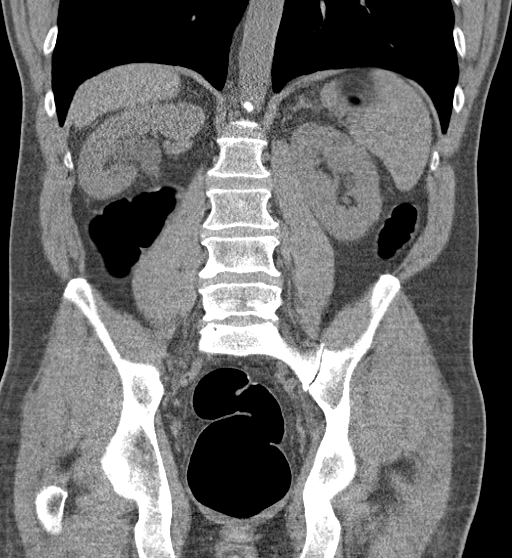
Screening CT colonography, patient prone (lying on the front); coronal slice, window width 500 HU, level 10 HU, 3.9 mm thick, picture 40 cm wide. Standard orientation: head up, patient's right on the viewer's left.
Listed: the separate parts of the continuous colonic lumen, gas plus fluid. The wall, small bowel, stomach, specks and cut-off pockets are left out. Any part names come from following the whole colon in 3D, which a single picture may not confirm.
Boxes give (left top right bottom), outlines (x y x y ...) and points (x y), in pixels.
3 separate pieces of colon lumen.
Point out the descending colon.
On the patient's left, outline (403 205 410 206 415 211 411 229 407 232 408 237 397 247 391 249 388 254 383 255 383 249 380 245 381 234 388 221 393 217 395 209), 1.8 cm wide, filled with gas.
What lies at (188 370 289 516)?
Rectum near the sigmoid colon, 6.7 cm wide, gas-filled, no fluid.
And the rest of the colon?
Ascending colon near the hepatic flexure, on the patient's right, outline (162 190 171 198 172 206 163 215 159 229 147 245 135 246 138 250 136 259 124 270 120 272 111 268 103 247 94 238 93 223 112 204 123 200 132 204 140 197), 3.6 cm wide, no fluid.